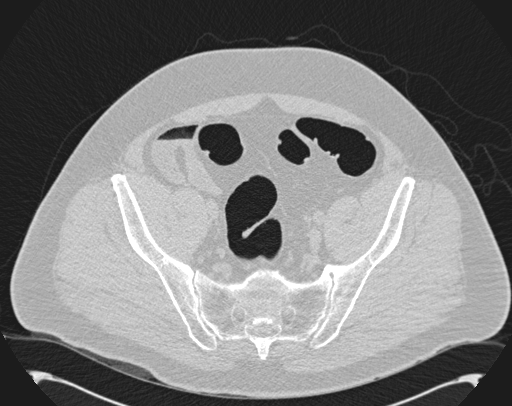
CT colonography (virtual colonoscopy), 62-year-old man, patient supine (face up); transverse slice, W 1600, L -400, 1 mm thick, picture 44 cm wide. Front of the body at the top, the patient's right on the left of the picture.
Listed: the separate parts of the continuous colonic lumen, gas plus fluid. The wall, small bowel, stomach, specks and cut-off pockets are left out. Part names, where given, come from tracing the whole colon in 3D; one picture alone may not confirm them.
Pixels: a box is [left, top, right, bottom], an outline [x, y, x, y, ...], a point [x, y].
Height: about 8 cm below the top of the iliac crests. Colon lumen: 4 pieces.
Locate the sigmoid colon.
On the patient's right, [199, 124, 242, 164], 2.8 cm wide, gas only; near the midline, [226, 176, 280, 257], 3.4 cm wide, no fluid; on the patient's left, outline [285, 130, 291, 131, 308, 148, 309, 155, 305, 156, 302, 159, 301, 163, 295, 163, 289, 160, 278, 149, 278, 146, 282, 143, 282, 140, 279, 136], 2.0 cm wide, gas-filled, no fluid; on the patient's left, outline [302, 118, 331, 122, 361, 133, 373, 146, 375, 152, 371, 165, 357, 175, 344, 172, 337, 160, 340, 156, 338, 152, 331, 154, 330, 150, 325, 150, 319, 145, 316, 136, 312, 139, 297, 127, 296, 123], 3.0 cm wide, filled with gas.
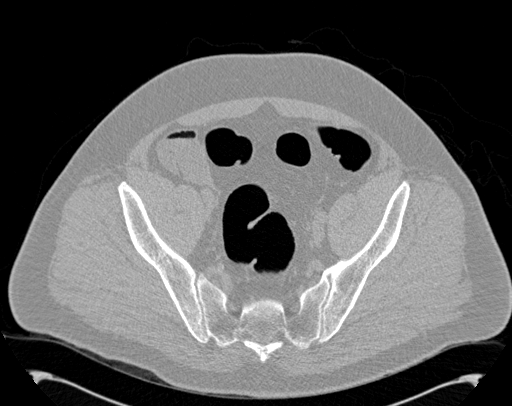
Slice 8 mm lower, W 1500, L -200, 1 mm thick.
Colon lumen: 4 pieces.
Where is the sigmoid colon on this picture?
On the patient's right, [206, 128, 251, 165], 2.9 cm wide, no fluid; sigmoid colon near the rectum, near the midline, [223, 185, 293, 270], 3.7 cm wide, filled with gas; on the patient's left, [277, 133, 309, 165], 2.6 cm wide, no fluid; on the patient's left, outline [327, 127, 351, 132, 367, 143, 369, 156, 357, 169, 352, 170, 343, 166, 340, 161, 341, 154, 332, 152, 332, 148, 323, 142, 319, 129], 2.5 cm wide, gas-filled, no fluid.
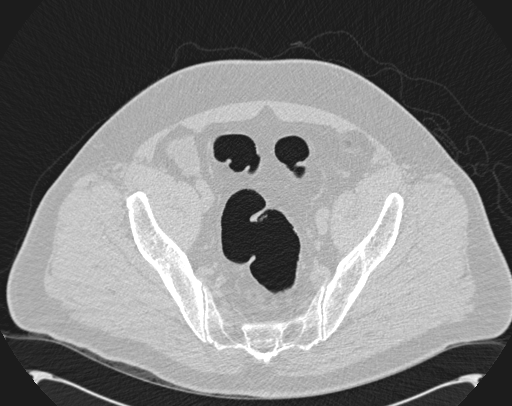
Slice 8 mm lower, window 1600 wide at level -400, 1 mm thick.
Colon lumen: 3 pieces.
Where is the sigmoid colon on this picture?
Near the midline, [214, 135, 259, 171], 2.4 cm wide, gas-filled, no fluid; sigmoid colon near the rectum, across the midline, outline [245, 189, 254, 191, 264, 201, 264, 206, 248, 218, 251, 223, 258, 222, 266, 211, 275, 210, 283, 215, 297, 236, 299, 248, 293, 281, 280, 290, 268, 289, 253, 275, 250, 266, 255, 254, 238, 262, 223, 251, 223, 212, 232, 195], 3.9 cm wide, no fluid; on the patient's left, outline [291, 136, 295, 136, 303, 140, 308, 151, 307, 155, 302, 160, 296, 161, 293, 165, 294, 167, 303, 168, 302, 173, 299, 175, 290, 169, 286, 163, 281, 161, 275, 152, 275, 146, 277, 142, 283, 138], 2.3 cm wide, filled with gas.